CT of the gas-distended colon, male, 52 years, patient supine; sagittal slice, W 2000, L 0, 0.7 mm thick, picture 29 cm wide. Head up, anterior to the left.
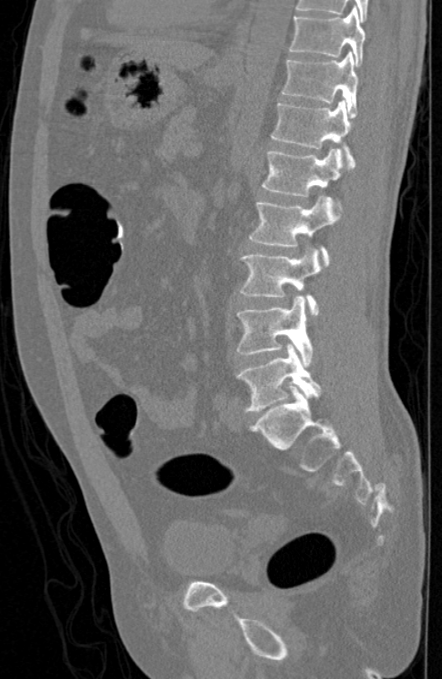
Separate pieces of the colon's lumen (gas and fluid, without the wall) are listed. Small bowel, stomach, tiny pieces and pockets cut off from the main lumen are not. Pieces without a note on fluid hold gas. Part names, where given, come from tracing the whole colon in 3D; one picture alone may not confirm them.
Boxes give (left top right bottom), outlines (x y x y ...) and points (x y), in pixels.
The plane lies 2 cm left of the midline. The open lumen of the colon shows in 5 places.
1. Transverse colon: (47 184 122 307); 4.2 cm wide; a little fluid, tagged bright, near 900 HU, up to 5 mm deep, fluid at (115 226 122 238).
2. Transverse colon: (67 100 84 113); 0.6 cm wide.
3. Sigmoid colon: outline (120 394 126 395 134 401 135 420 138 422 135 430 130 429 128 431 126 439 129 441 130 451 125 456 119 456 106 444 102 438 105 430 96 422 97 413 108 401); 2.3 cm wide; a trace of fluid.
4. Upper rectum or lowest sigmoid colon: (158 454 231 495); 2.7 cm wide.
5. Rectum: (268 534 334 587); 2.9 cm wide.